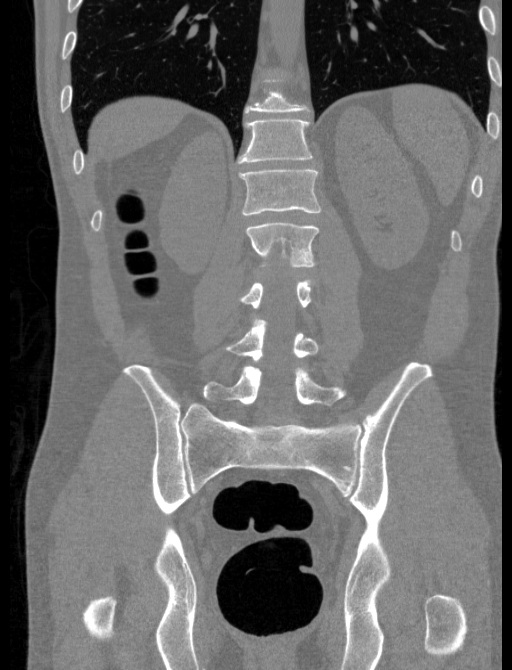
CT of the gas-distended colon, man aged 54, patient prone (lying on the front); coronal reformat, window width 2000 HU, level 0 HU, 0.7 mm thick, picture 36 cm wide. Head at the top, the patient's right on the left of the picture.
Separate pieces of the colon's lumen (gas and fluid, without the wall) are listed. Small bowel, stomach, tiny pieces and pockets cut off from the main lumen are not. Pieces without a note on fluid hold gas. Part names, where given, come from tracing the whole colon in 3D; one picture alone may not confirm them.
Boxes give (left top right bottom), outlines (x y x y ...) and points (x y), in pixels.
6 separate pieces of colon lumen.
Hepatic flexure running into the ascending colon, on the patient's right, at (117 195 142 222): 1.7 cm wide. Ascending colon near the hepatic flexure, on the patient's right, at (126 231 147 247): 1.1 cm wide. Ascending colon, on the patient's right, at (126 252 154 274): 1.5 cm wide. Ascending colon, on the patient's right, at (135 278 156 295): 1.2 cm wide. Rectosigmoid region, near the midline, at (213 481 311 531): 2.9 cm wide. Rectum, across the midline, at (217 538 321 635): 6.0 cm wide.